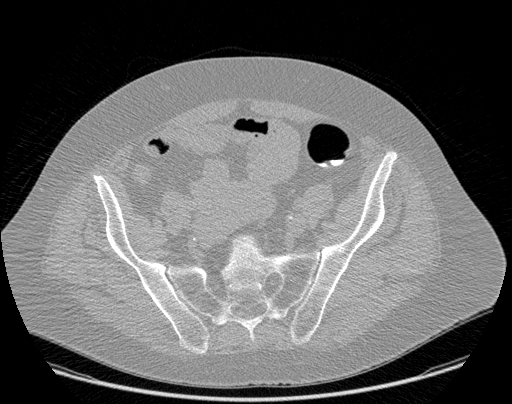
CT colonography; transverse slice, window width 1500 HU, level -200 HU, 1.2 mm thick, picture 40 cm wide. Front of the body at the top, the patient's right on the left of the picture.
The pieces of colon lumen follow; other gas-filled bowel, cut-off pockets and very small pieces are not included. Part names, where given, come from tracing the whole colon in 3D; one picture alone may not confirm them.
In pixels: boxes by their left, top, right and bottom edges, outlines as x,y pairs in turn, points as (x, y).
Patient supine: fluid settles along the posterior wall.
The slice lies about 7 cm below the top of the iliac crests. Colon lumen: one piece.
1. Sigmoid colon, on the patient's left: (l=308, t=124, r=348, b=166); 2.8 cm wide; about 10% fluid, tagged (850 HU), up to 7 mm deep, fluid at (l=319, t=158, r=342, b=166).